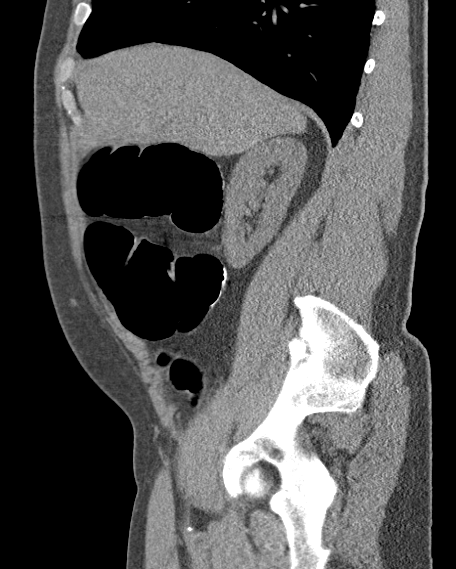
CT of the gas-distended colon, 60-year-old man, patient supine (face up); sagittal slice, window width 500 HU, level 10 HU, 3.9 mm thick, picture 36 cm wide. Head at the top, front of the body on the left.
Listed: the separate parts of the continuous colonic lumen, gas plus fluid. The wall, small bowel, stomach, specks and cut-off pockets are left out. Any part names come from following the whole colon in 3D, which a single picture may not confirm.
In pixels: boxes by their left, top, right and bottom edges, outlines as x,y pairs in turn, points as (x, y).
The plane lies 6 cm right of the midline. Colon lumen: 3 pieces.
1. Colon: (l=78, t=144, r=223, b=230); 5.1 cm wide; gas only.
2. Colon: outline (96,223,121,227,132,237,116,282,140,245,147,243,170,253,171,259,164,269,175,287,180,258,197,261,197,256,206,255,216,259,225,270,225,277,219,280,223,280,221,293,187,330,182,330,182,320,177,318,173,331,164,337,153,339,133,332,121,320,89,264,86,232); 4.9 cm wide; a little fluid, up to 4 mm deep, fluid at (l=219, t=280, r=223, b=288).
3. Colon: (l=171, t=361, r=198, b=391); 1.7 cm wide; gas-filled, no fluid.